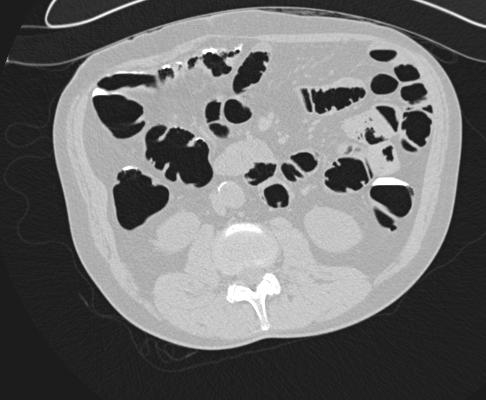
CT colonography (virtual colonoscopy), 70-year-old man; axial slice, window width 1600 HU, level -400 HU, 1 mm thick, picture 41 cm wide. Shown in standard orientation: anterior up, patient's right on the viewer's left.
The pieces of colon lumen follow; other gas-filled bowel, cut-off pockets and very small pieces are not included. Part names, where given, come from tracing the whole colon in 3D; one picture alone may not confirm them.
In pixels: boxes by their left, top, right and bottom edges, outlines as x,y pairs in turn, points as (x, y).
Position: prone (lying on the front), as the fluid layers on the anterior side.
The slice lies about 6 cm above the top of the iliac crests. 8 separate pieces of colon lumen.
Transverse colon, on the patient's right, at outline (95,89,107,92,108,96,122,96,126,100,133,101,141,106,142,112,131,123,135,125,143,122,141,128,126,137,114,135,102,121,94,105,93,91): 2.7 cm wide, fluid fills about 5%, tagged (1140 HU), up to 8 mm deep, fluid at (l=93, t=89, r=107, b=97). Transverse colon, on the patient's right, at (l=98, t=71, r=154, b=89): 1.3 cm wide, gas only. Ascending colon near the right colic (hepatic) flexure, on the patient's right, at outline (130,170,139,171,141,175,149,178,152,186,166,188,168,195,160,209,129,229,122,226,118,219,113,190,120,183,118,174,121,172,125,174): 3.5 cm wide, gas, with bright residue at its wall. Transverse colon near the right colic (hepatic) flexure, on the patient's right, at outline (156,126,165,127,157,137,157,142,162,141,170,129,179,128,193,135,185,144,186,147,193,147,198,140,205,143,208,149,206,158,212,172,205,184,197,186,195,182,185,182,178,171,172,180,166,176,169,161,165,162,161,169,155,166,156,161,151,156,146,156,146,135): 2.6 cm wide, no fluid. Transverse colon, on the patient's right, at (l=159, t=68, r=172, b=78): 0.6 cm wide, gas-filled; some tagged residue lies along the wall. Transverse colon, on the patient's right, at outline (212,48,219,51,218,56,222,58,222,61,226,66,230,67,228,72,221,72,219,75,214,75,212,69,208,67,204,62,202,51): 1.4 cm wide, 20% of it is fluid, tagged bright, near 750 HU, up to 7 mm deep, fluid at (l=202, t=48, r=219, b=55). Descending colon, on the patient's left, at (l=370, t=178, r=410, b=216): 2.4 cm wide, fluid fills about 20%, tagged bright, near 1220 HU, up to 8 mm deep, fluid at (l=374, t=178, r=406, b=186). Descending colon, on the patient's left, at (l=375, t=210, r=395, b=229): 0.8 cm wide, gas-filled, no fluid.